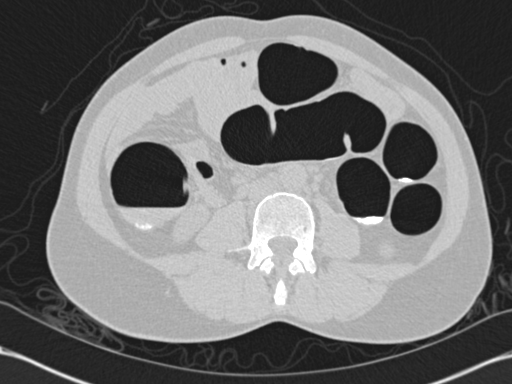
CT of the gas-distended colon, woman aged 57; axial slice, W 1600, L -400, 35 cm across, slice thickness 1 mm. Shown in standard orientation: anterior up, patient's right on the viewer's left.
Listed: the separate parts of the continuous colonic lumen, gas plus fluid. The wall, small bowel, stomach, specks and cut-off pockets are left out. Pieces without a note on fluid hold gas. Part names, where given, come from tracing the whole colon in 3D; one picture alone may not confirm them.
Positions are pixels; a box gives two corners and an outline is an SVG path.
Position: supine (lying on the back), as the fluid layers on the posterior side.
Height: about 2 cm above the iliac crests. Colon lumen: 6 pieces.
| Part | Side | Place | Width | Content |
| --- | --- | --- | --- | --- |
| ascending colon | on the patient's right | x1=111 y1=143 x2=187 y2=229 | 4.8 cm | fluid fills about 20%, untagged (70 HU), up to 18 mm deep, fluid at x1=118 y1=204 x2=185 y2=229 |
| sigmoid colon | across the midline | x1=221 y1=92 x2=385 y2=164 | 3.8 cm | gas |
| transverse colon | near the midline | x1=258 y1=43 x2=336 y2=104 | 3.9 cm | gas |
| sigmoid colon | on the patient's left | x1=337 y1=158 x2=389 y2=223 | 3.4 cm | about 5% fluid, tagged bright, near 850 HU, up to 6 mm deep, fluid at x1=352 y1=215 x2=382 y2=223 |
| transverse colon | on the patient's left | x1=383 y1=123 x2=436 y2=182 | 3.5 cm | a little fluid, contrast-tagged, about 700 HU, up to 4 mm deep, fluid at x1=398 y1=177 x2=412 y2=182 |
| descending colon | on the patient's left | x1=391 y1=184 x2=440 y2=234 | 3.2 cm | gas |